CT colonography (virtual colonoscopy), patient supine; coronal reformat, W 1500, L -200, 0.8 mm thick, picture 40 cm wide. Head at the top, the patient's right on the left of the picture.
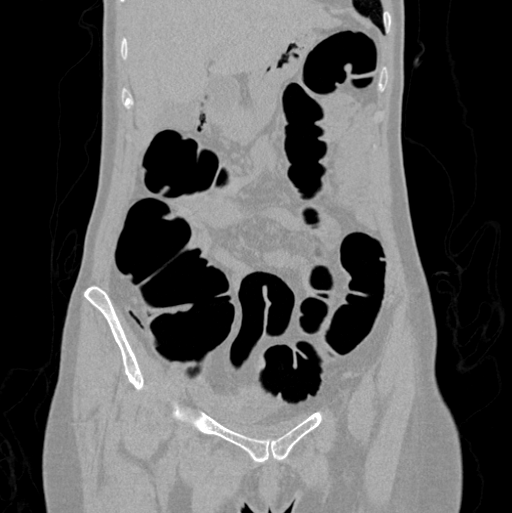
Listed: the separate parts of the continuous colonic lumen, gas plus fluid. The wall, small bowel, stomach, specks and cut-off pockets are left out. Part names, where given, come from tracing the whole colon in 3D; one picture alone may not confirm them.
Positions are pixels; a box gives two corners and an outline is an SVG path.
Colon lumen: 11 pieces.
1. Ascending colon running into the cecum, on the patient's right: outline M149 198L167 206L169 211L162 219H183L189 227L187 242L173 257L198 249V257L206 260L205 266L221 271L227 281V289L214 296H228L227 301L233 306L229 331L198 360L170 359L156 348L159 345L151 328L153 320L164 313L185 312L194 304L154 306L145 299L142 286L164 266L135 284L133 274L122 272L116 263L117 245L129 210Z; 4.3 cm wide; gas-filled, no fluid.
2. Transverse colon running into the right colic (hepatic) flexure, on the patient's right: x1=143 y1=130 x2=217 y2=197; 3.8 cm wide; no fluid.
3. Transverse colon near the right colic (hepatic) flexure, near the midline: x1=217 y1=170 x2=226 y2=184; 0.6 cm wide; gas-filled, no fluid.
4. Transverse colon, on the patient's left: x1=261 y1=342 x2=320 y2=401; 2.5 cm wide; filled with gas.
5. Transverse colon near the left colic (splenic) flexure, on the patient's left: x1=283 y1=83 x2=325 y2=198; 2.7 cm wide; no fluid.
6. Transverse colon, on the patient's left: x1=300 y1=298 x2=326 y2=332; 1.7 cm wide; filled with gas.
7. Left colic (splenic) flexure, on the patient's left: x1=304 y1=31 x2=375 y2=92; 3.0 cm wide; gas only.
8. Transverse colon, on the patient's left: x1=304 y1=209 x2=317 y2=223; 0.9 cm wide; filled with gas.
9. Transverse colon, on the patient's left: x1=311 y1=266 x2=331 y2=289; 1.5 cm wide; filled with gas.
10. Sigmoid colon near the descending colon, on the patient's left: outline M354 232L366 234L381 247L383 256L378 259L384 262L383 292L368 333L353 348L340 353L326 338L334 314L349 303L346 299L349 294L369 295L350 289L352 276L341 261V245Z; 3.0 cm wide; no fluid.
11. Descending colon running into the left colic (splenic) flexure, on the patient's left: x1=353 y1=78 x2=371 y2=87; 0.7 cm wide; gas only.